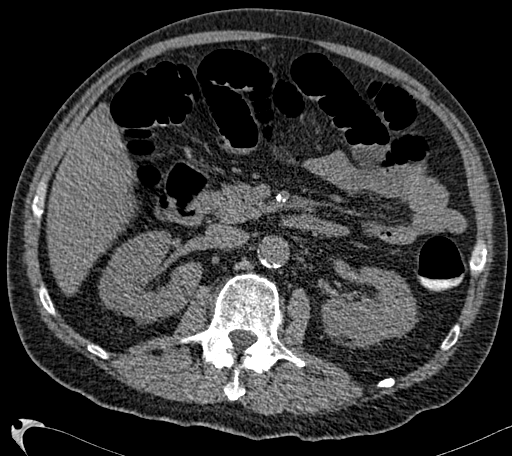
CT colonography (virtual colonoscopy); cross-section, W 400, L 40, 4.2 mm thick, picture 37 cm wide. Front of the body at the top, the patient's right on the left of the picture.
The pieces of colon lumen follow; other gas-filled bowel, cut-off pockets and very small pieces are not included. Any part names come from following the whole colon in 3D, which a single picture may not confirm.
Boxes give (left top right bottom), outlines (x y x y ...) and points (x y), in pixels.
The fluid lies against the back wall of the bowel, so the patient is supine (face up).
The slice lies about 8 cm above the top of the iliac crests. The open lumen of the colon shows in 4 places.
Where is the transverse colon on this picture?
On the patient's right, (111 63 192 126), 3.1 cm wide, filled with gas; on the patient's right, (133 143 149 151), 0.7 cm wide, no fluid; transverse colon running into the right colic (hepatic) flexure, on the patient's right, (141 169 156 182), 0.8 cm wide, filled with gas.
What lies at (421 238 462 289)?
Descending colon, 2.7 cm wide, fluid fills about 25%, about 180 HU, up to 12 mm deep, fluid at (421 274 461 289).